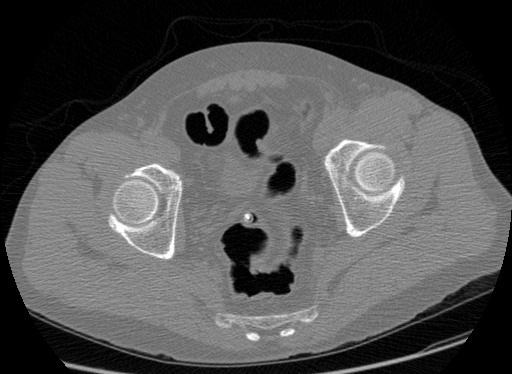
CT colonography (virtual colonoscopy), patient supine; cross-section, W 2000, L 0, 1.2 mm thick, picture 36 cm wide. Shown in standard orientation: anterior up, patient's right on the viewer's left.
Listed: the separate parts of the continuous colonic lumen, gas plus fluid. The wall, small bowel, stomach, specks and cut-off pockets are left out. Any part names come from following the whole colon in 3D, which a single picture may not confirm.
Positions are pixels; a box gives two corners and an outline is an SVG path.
Level: about 12 cm below the top of the iliac crests. Colon lumen: 3 pieces.
Rectum, near the midline, at outline M236 224L245 229H260L265 237L257 250L249 252L248 264L244 265L249 273L254 277L259 273L279 274L280 267H286L292 274V281L287 284L289 291L275 293L271 290H260L249 295L245 291L235 289L236 278L232 272L236 263L225 251L223 236Z: 2.0 cm wide, gas-filled, no fluid. Sigmoid colon, near the midline, at outline M256 111H262L266 116L267 128L261 137H257L255 139L254 145L256 147V151L255 154L250 155V153L243 150L236 130L239 121L244 116L253 114Z: 1.8 cm wide, filled with gas. Sigmoid colon near the rectum, near the midline, at x1=269 y1=163 x2=294 y2=191: 1.3 cm wide, filled with gas.